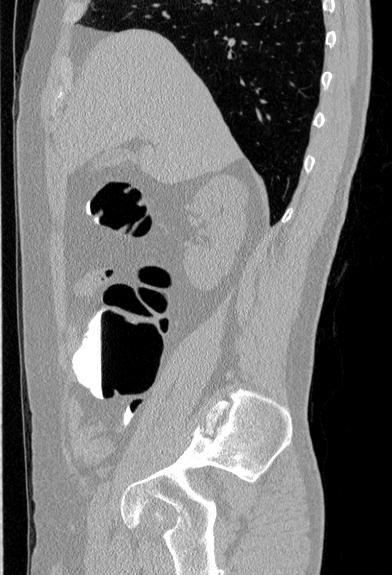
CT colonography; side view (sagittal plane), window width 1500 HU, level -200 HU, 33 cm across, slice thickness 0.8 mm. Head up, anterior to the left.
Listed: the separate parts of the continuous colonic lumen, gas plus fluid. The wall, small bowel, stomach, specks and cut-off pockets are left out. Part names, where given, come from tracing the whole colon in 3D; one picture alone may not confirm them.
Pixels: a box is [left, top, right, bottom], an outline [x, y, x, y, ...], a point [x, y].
Position: prone (face down), as the fluid layers on the front side.
The plane lies 7 cm right of the midline. Colon lumen: 7 pieces.
1. Cecum near the ascending colon: [73, 309, 162, 398]; 5.7 cm wide; fluid fills about 30%, tagged (1100 HU), up to 28 mm deep, fluid at [73, 309, 105, 397].
2. Hepatic flexure: outline [110, 182, 127, 183, 128, 186, 122, 190, 125, 194, 136, 189, 140, 196, 135, 203, 140, 207, 145, 207, 143, 216, 135, 220, 127, 231, 129, 223, 113, 228, 95, 222, 95, 217, 100, 218, 104, 213, 100, 207, 90, 215, 87, 213, 86, 204, 91, 202, 99, 191]; 2.7 cm wide; fluid fills about 5%, tagged (1050 HU), up to 5 mm deep, fluid at [86, 204, 91, 215] and [95, 216, 100, 223].
3. Ascending colon: outline [117, 284, 130, 287, 134, 296, 150, 315, 144, 315, 142, 313, 138, 314, 118, 305, 108, 304, 105, 302, 103, 299, 105, 292, 109, 287]; 1.8 cm wide; gas only.
4. Colon: [130, 399, 140, 412]; 0.5 cm wide; gas, with bright residue at its wall.
5. Hepatic flexure: [133, 216, 150, 236]; 0.8 cm wide; no fluid.
6. Ascending colon: [139, 267, 170, 287]; 1.5 cm wide; gas only.
7. Ascending colon: outline [140, 288, 144, 288, 159, 293, 166, 302, 164, 310, 159, 312, 150, 306, 141, 297, 139, 293]; 1.3 cm wide; gas only.